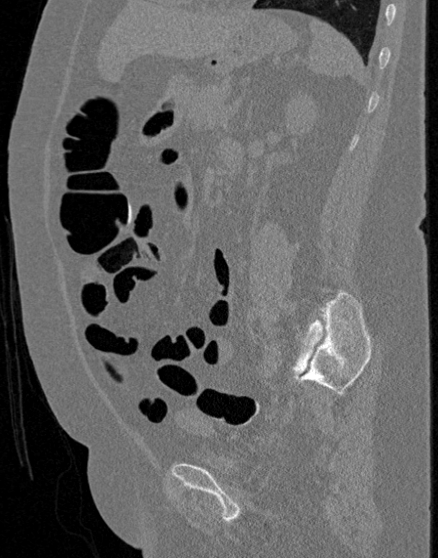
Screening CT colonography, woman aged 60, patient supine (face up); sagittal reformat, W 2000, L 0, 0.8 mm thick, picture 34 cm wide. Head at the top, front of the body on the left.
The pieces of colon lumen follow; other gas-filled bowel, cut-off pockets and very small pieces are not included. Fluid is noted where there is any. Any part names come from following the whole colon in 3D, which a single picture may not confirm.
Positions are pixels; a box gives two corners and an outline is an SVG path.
The plane lies 5 cm left of the midline. Colon lumen: 5 pieces.
1. Transverse colon: x1=60 y1=194 x2=131 y2=253; 3.7 cm wide; under 5% fluid, tagged (750 HU), up to 4 mm deep, fluid at x1=127 y1=205 x2=131 y2=219.
2. Transverse colon: x1=63 y1=98 x2=117 y2=171; 2.8 cm wide.
3. Transverse colon: x1=67 y1=172 x2=117 y2=189; 1.4 cm wide.
4. Sigmoid colon: x1=158 y1=366 x2=195 y2=394; 1.7 cm wide.
5. Sigmoid colon: outline M206 389L228 396H245L257 402L259 410L243 422L237 424L227 422L223 416H212L203 412L198 406L197 399Z; 2.1 cm wide; about 5% fluid, tagged (350 HU), up to 5 mm deep, fluid at x1=253 y1=402 x2=259 y2=414.